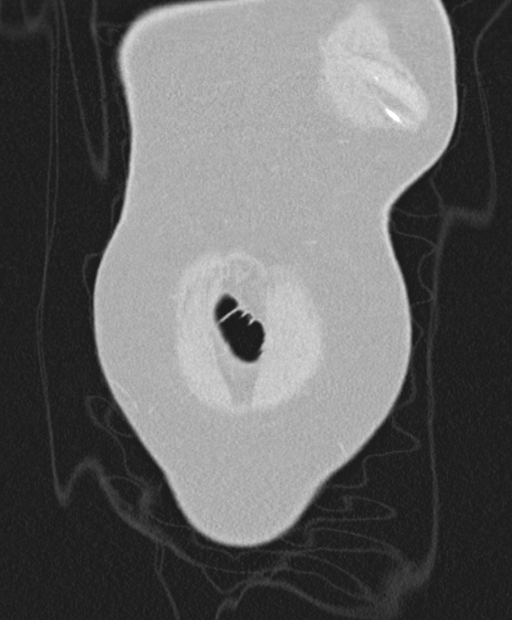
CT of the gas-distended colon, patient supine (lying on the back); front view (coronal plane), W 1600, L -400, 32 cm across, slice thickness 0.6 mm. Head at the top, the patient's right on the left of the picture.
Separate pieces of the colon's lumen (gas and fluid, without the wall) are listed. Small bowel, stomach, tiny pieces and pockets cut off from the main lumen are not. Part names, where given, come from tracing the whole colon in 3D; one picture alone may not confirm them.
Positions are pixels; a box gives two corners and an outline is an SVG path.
The open lumen of the colon shows in 2 places.
1. Transverse colon, near the midline: x1=217 y1=298 x2=235 y2=319; 0.8 cm wide; no fluid.
2. Transverse colon, near the midline: outline M236 311H240V318L247 315L248 325L254 322L260 324L263 334L262 341L258 348L259 354L254 359L246 360L237 355L226 340L221 327L220 324Z; 1.9 cm wide; filled with gas.